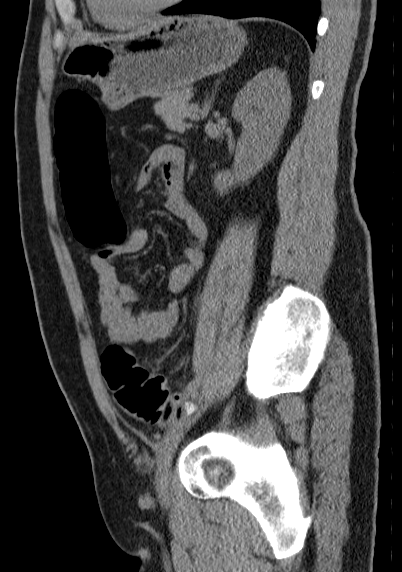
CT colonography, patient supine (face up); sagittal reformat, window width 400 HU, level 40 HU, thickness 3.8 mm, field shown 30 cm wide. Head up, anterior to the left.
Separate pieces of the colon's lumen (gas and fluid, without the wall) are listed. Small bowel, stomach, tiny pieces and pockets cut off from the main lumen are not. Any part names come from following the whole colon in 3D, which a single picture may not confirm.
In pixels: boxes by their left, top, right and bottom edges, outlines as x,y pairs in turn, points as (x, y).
The plane lies 5 cm left of the midline. The open lumen of the colon shows in 2 places.
1. Transverse colon: (l=55, t=92, r=124, b=244); 3.7 cm wide; no fluid.
2. Sigmoid colon: outline (111,347,117,348,132,360,128,367,131,371,139,369,145,373,138,383,140,391,149,381,155,380,158,382,159,391,166,392,150,414,139,414,137,410,124,405,116,395,127,387,126,380,121,381,115,387,110,386,103,373,102,357); 1.9 cm wide; gas-filled, no fluid.